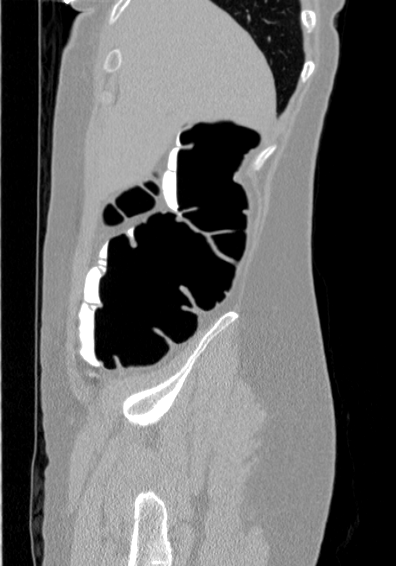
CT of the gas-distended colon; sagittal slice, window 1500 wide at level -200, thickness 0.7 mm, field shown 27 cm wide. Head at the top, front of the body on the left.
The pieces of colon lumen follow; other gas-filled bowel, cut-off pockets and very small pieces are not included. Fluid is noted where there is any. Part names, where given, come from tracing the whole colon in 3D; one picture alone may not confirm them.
In pixels: boxes by their left, top, right and bottom edges, outlines as x,y pairs in turn, points as (x, y).
The fluid lies against the front wall of the bowel, so the patient is prone (face down).
The plane lies 10 cm right of the midline. Colon lumen: 4 pieces.
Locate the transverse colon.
(l=104, t=204, r=122, b=224), 1.0 cm wide; outline (137,186,148,193,153,198,154,202,151,208,141,211,140,213,127,216,125,212,118,207,116,199,122,193), 1.7 cm wide.
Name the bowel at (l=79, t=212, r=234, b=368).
Ascending colon near the cecum, 5.6 cm wide, about 10% fluid, tagged bright, near 880 HU, fluid at (l=128, t=228, r=134, b=236) and (l=79, t=243, r=108, b=362).
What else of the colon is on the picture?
Right colic (hepatic) flexure running into the ascending colon, outline (219,122,251,129,259,136,258,143,242,154,231,177,241,186,247,204,241,210,245,216,245,239,238,260,220,251,212,236,234,233,235,229,197,227,183,214,197,210,198,206,174,210,162,188,170,154,181,134,198,123), 4.4 cm wide, about 10% fluid, contrast-tagged, about 980 HU, up to 13 mm deep, fluid at (l=162, t=140, r=181, b=210).